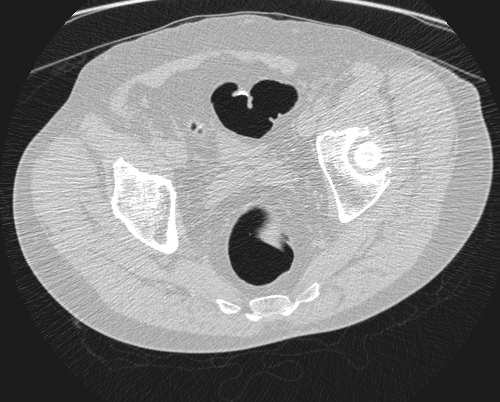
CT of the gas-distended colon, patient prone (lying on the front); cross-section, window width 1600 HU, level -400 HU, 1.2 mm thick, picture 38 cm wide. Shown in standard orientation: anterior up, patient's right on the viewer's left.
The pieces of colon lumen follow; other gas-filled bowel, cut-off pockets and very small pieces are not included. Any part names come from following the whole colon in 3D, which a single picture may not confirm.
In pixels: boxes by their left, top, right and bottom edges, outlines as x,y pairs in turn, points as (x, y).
Level: about 12 cm below the iliac crests. The open lumen of the colon shows in 2 places.
1. Sigmoid colon, near the midline: outline (265,80,292,87,297,96,293,105,283,113,278,112,274,118,269,116,267,119,271,126,259,137,237,133,225,126,211,100,213,93,222,85,233,83,236,89,230,95,245,96,249,110,253,107,252,88); 2.6 cm wide; gas-filled; some tagged residue lies along the wall.
2. Rectum, near the midline: outline (257,209,263,213,260,218,264,219,254,230,253,236,282,252,286,244,292,252,289,267,274,279,262,284,253,284,240,277,232,266,229,254,229,241,234,226,242,216); 3.3 cm wide; no fluid.
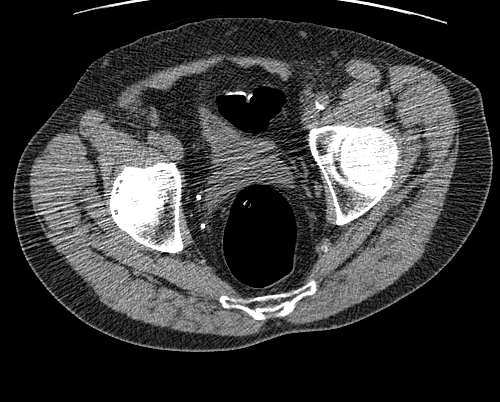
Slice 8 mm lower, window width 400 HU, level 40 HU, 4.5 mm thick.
2 separate pieces of colon lumen.
1. Sigmoid colon, near the midline: (l=220, t=90, r=278, b=128); 1.9 cm wide; gas-filled; some tagged residue lies along the wall.
2. Rectum: (l=224, t=188, r=294, b=286); 5.2 cm wide; no fluid.
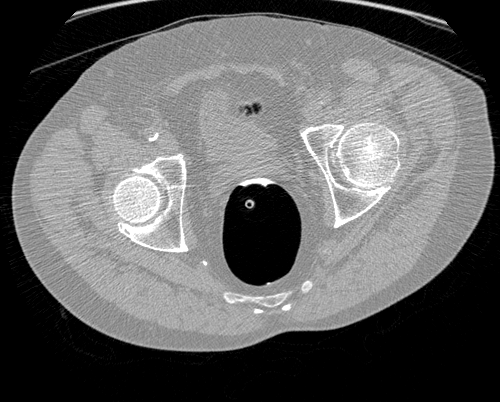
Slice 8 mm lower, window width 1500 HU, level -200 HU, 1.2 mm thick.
One piece of colon lumen.
1. Rectum: (l=223, t=178, r=300, b=284); 5.8 cm wide; a little fluid, tagged bright, near 820 HU, up to 8 mm deep, fluid at (l=239, t=178, r=274, b=187).